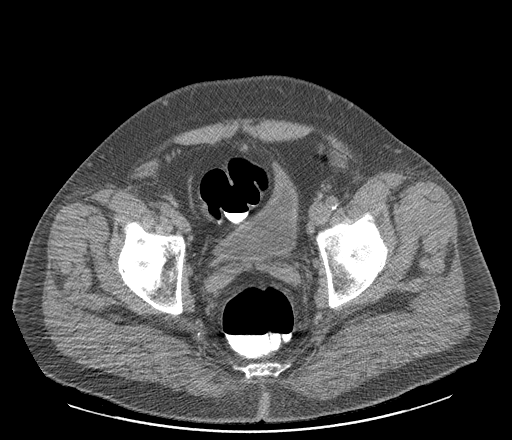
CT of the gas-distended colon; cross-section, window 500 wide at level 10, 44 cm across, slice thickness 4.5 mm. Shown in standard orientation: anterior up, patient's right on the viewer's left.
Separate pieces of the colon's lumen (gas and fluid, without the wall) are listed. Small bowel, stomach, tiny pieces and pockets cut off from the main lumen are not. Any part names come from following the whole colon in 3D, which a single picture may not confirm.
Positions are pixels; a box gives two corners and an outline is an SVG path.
The fluid lies against the back wall of the bowel, so the patient is supine.
The slice lies about 14 cm below the top of the iliac crests. The open lumen of the colon shows in 2 places.
1. Colonic loop, near the midline: outline M233 160L242 161L260 170L265 179L263 187L255 177L251 181L258 193V200L254 203L246 201L244 203L247 208L246 215L236 222L227 217L221 205L217 207L218 215L210 210L201 192L203 179L214 170L221 171L228 185L234 186L235 182L229 168Z; 2.4 cm wide; 10% of it is fluid, contrast-tagged, about 910 HU, up to 11 mm deep, fluid at x1=224 y1=210 x2=246 y2=222.
2. Colonic loop, near the midline: x1=224 y1=290 x2=292 y2=356; 5.2 cm wide; about 35% fluid, tagged bright, near 920 HU, up to 23 mm deep, fluid at x1=226 y1=330 x2=290 y2=356.